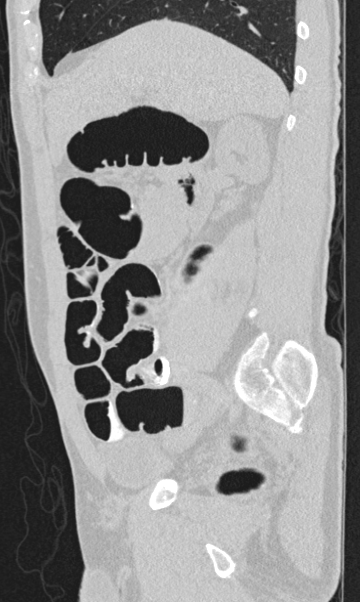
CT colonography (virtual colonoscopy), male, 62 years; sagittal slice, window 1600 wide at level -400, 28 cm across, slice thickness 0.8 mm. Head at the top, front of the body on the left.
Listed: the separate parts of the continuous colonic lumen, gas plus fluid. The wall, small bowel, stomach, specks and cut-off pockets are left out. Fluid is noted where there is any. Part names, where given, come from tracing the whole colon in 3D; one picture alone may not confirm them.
Pixels: a box is [left, top, right, bottom], an outline [x, y, x, y, ...], a point [x, y].
Patient supine (lying on the back): fluid settles along the back wall.
The plane lies 5 cm right of the midline. 5 separate pieces of colon lumen.
| Part | Place | Width | Content |
| --- | --- | --- | --- |
| transverse colon | outline [74, 178, 87, 179, 99, 187, 115, 187, 127, 195, 129, 209, 118, 216, 127, 221, 136, 216, 140, 231, 135, 246, 124, 257, 113, 257, 93, 248, 79, 232, 82, 222, 72, 220, 66, 213, 61, 204, 61, 190, 68, 180] | 3.4 cm | gas |
| transverse colon running into the hepatic flexure | [67, 106, 207, 171] | 3.5 cm | gas |
| sigmoid colon | [116, 387, 200, 432] | 3.0 cm | fluid fills about 15%, not tagged, about 70 HU, up to 15 mm deep, fluid at [182, 391, 200, 421] |
| upper cecum or lowest ascending colon | [192, 248, 208, 259] | 0.6 cm | gas |
| rectum | [218, 471, 262, 493] | 1.6 cm | gas |